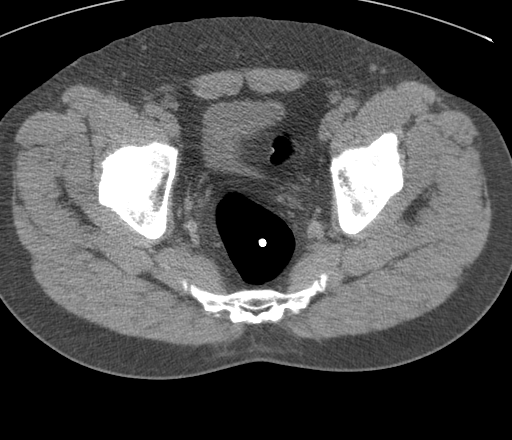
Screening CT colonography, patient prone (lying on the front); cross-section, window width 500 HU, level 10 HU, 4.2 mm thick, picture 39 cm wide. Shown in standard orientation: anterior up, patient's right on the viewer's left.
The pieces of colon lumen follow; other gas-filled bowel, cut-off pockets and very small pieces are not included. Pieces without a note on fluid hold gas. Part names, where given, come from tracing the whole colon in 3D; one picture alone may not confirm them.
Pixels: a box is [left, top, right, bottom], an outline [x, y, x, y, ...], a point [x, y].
Level: about 11 cm below the iliac crests. Colon lumen: 2 pieces.
1. Colon, near the midline: [218, 197, 292, 281]; 4.6 cm wide; gas, with bright residue at its wall.
2. Colon, near the midline: [275, 140, 286, 160]; 0.6 cm wide.